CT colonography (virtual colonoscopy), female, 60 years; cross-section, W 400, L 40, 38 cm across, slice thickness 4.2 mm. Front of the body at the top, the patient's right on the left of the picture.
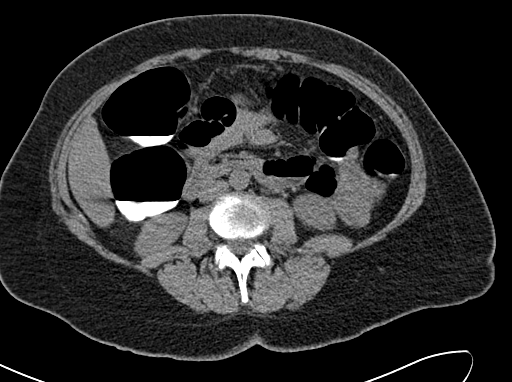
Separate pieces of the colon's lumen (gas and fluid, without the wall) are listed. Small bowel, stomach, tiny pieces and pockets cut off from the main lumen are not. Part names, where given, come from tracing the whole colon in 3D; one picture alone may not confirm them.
Positions are pixels; a box gives two corners and an outline is an SVG path.
Patient supine (lying on the back): fluid settles along the back wall.
Level: about 5 cm above the iliac crests. 4 separate pieces of colon lumen.
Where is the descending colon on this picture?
On the patient's left, x1=369 y1=145 x2=403 y2=171, 1.9 cm wide, no fluid.
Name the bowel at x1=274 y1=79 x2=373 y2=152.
Transverse colon, 2.2 cm wide, no fluid.
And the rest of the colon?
Transverse colon near the right colic (hepatic) flexure, on the patient's right, x1=103 y1=68 x2=187 y2=144, 4.4 cm wide, about 10% fluid, contrast-tagged, about 970 HU, up to 8 mm deep, fluid at x1=127 y1=134 x2=170 y2=144.
Ascending colon, on the patient's right, x1=111 y1=147 x2=185 y2=220, 4.1 cm wide, fluid fills about 20%, tagged (770 HU), up to 17 mm deep, fluid at x1=116 y1=198 x2=177 y2=220.